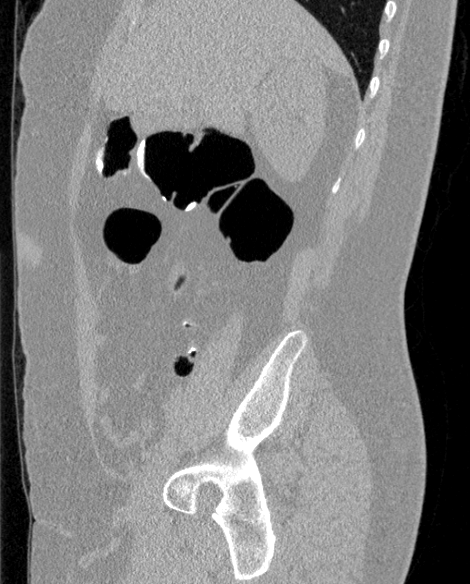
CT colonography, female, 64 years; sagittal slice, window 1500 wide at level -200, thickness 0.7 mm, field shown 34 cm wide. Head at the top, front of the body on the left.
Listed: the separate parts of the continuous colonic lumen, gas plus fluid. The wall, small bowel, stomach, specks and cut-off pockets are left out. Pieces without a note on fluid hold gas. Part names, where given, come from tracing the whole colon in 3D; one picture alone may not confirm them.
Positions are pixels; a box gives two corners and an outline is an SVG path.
Patient prone (lying on the front): fluid settles along the anterior wall.
The plane lies 7 cm right of the midline. The open lumen of the colon shows in 5 places.
1. Transverse colon: outline M125 117H127L130 129L136 138L133 146L126 154L129 156L127 167L118 168L113 173H108L105 176L104 172L100 173L98 171L96 164L97 154L109 135L106 134L109 133L111 123Z; 2.1 cm wide; fluid fills about 15%, tagged (400 HU), fluid at x1=96 y1=136 x2=108 y2=173.
2. Transverse colon: x1=104 y1=208 x2=160 y2=263; 3.5 cm wide.
3. Transverse colon: outline M208 130L244 143L251 154L253 171L246 178L214 185L199 202L193 199L180 208L174 203L178 193L175 190L167 199L150 175L141 172L138 148L152 135L177 132L182 137L192 136L187 147L191 153L210 134Z; 3.6 cm wide; about 5% fluid, tagged (770 HU), up to 8 mm deep, fluid at x1=137 y1=141 x2=147 y2=174.
4. Transverse colon: outline M231 186L234 187L232 193L216 211L213 210L208 203L210 197L214 193L225 190L226 188Z; 1.0 cm wide.
5. Transverse colon near the hepatic flexure: x1=220 y1=179 x2=292 y2=260; 4.6 cm wide.